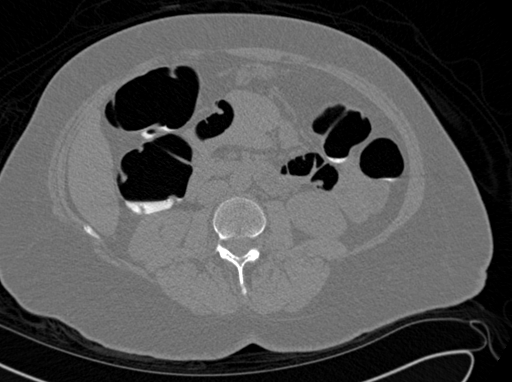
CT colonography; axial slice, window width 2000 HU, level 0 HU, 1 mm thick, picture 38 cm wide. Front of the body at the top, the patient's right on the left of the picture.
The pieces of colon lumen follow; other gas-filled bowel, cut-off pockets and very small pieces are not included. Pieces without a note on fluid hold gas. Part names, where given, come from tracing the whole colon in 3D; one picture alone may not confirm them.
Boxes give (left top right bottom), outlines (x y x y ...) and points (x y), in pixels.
The fluid lies against the back wall of the bowel, so the patient is supine (lying on the back).
Height: about 6 cm above the top of the iliac crests. 5 separate pieces of colon lumen.
1. Transverse colon running into the hepatic flexure, on the patient's right: (105 67 198 138); 3.7 cm wide; under 5% fluid, tagged bright, near 560 HU, fluid at (135 128 152 138).
2. Ascending colon, on the patient's right: (118 134 191 214); 4.2 cm wide; fluid fills about 15%, tagged bright, near 660 HU, up to 15 mm deep, fluid at (126 195 181 214).
3. Transverse colon, on the patient's left: outline (337 107 343 107 340 115 329 124 329 126 324 132 320 133 315 131 313 128 314 121 323 116 326 110); 1.0 cm wide.
4. Transverse colon, on the patient's left: outline (348 112 358 112 362 120 366 118 370 130 362 140 353 144 348 149 346 155 340 157 330 156 326 153 324 147 326 139 335 125); 2.1 cm wide; gas, with bright residue at its wall.
5. Descending colon, on the patient's left: (360 138 403 177); 2.7 cm wide.